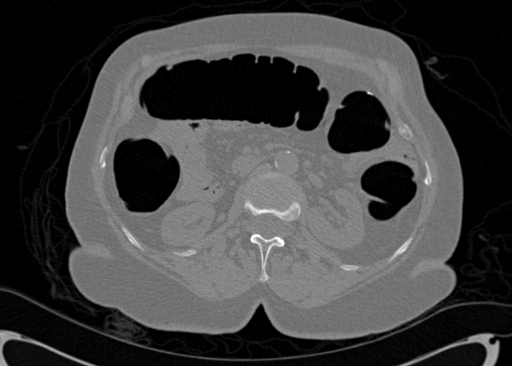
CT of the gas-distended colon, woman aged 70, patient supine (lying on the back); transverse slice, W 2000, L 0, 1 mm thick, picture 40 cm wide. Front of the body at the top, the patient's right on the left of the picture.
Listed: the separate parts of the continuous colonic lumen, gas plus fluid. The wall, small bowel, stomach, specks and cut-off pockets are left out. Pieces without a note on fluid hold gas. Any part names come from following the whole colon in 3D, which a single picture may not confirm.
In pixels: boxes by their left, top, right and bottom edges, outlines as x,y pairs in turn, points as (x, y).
Height: about 7 cm above the top of the iliac crests. Colon lumen: 4 pieces.
| Part | Side | Place | Width |
| --- | --- | --- | --- |
| loop of colon | on the patient's right | (l=114, t=139, r=178, b=211) | 4.6 cm |
| loop of colon | across the midline | (l=140, t=54, r=327, b=129) | 4.7 cm |
| loop of colon | on the patient's left | (l=328, t=92, r=389, b=152) | 3.8 cm |
| loop of colon | on the patient's left | (l=361, t=162, r=415, b=219) | 3.1 cm |